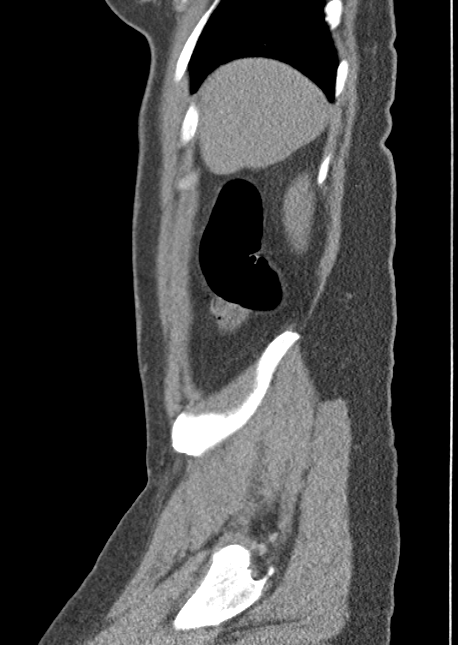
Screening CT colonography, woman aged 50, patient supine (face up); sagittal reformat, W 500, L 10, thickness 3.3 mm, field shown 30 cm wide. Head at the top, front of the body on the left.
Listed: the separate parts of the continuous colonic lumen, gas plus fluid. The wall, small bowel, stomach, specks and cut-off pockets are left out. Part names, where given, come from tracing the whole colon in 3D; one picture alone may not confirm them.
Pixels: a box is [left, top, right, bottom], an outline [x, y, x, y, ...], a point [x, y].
The plane lies 10 cm left of the midline. One piece of colon lumen.
1. Descending colon: [201, 181, 277, 306]; 3.4 cm wide; gas only.